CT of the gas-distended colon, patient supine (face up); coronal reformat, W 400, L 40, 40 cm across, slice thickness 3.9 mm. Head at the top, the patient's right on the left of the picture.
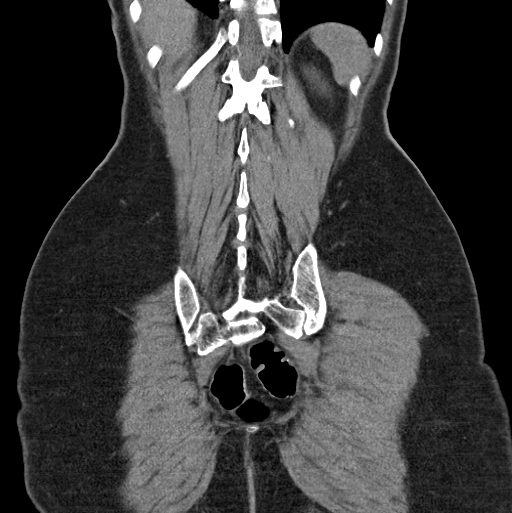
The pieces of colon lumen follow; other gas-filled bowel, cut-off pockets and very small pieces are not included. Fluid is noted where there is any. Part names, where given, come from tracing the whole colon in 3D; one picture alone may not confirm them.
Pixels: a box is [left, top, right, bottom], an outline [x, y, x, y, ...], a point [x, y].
Colon lumen: 3 pieces.
1. Rectum near the sigmoid colon, near the midline: [212, 368, 243, 408]; 2.1 cm wide.
2. Rectum, near the midline: [241, 402, 262, 417]; 0.9 cm wide.
3. Sigmoid colon, near the midline: outline [263, 345, 270, 346, 273, 353, 281, 353, 278, 359, 279, 363, 282, 365, 286, 362, 287, 366, 292, 369, 295, 375, 293, 387, 285, 395, 275, 394, 261, 379, 260, 373, 267, 366, 264, 361, 259, 361, 255, 366, 253, 364, 253, 349]; 2.2 cm wide.